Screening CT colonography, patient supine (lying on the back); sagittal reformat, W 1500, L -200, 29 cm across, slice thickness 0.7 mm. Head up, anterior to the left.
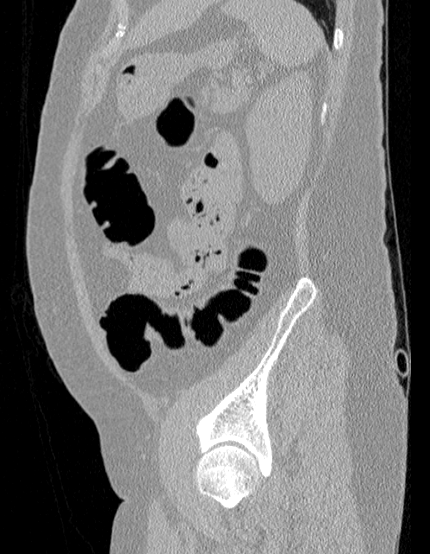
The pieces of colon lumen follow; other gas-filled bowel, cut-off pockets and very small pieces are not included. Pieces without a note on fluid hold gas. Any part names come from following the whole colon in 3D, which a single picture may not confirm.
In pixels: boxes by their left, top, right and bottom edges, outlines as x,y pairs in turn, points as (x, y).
The plane lies 8 cm left of the midline. The open lumen of the colon shows in 6 places.
Transverse colon at outline (98,148,102,152,114,152,100,169,109,170,120,158,124,160,128,167,125,173,134,174,146,204,152,210,154,220,150,233,134,245,126,240,112,241,106,236,104,230,111,223,97,221,93,209,98,204,95,199,89,203,85,196,87,158): 3.1 cm wide. Sigmoid colon near the descending colon at outline (125,294,143,295,164,317,165,314,169,318,175,317,183,338,183,344,179,347,171,347,147,320,142,337,149,343,150,353,135,370,123,368,111,353,107,331,100,323,102,317,108,316,106,311,111,303): 2.7 cm wide. Splenic flexure at (l=157, t=98, r=193, b=145): 2.3 cm wide. Junction of the sigmoid and descending colon at outline (230,289,233,291,237,289,248,298,247,310,231,320,218,312,216,319,222,330,216,341,209,345,205,344,199,337,196,337,196,331,192,328,196,308,202,311,216,295): 1.8 cm wide. Junction of the sigmoid and descending colon at (l=234, t=272, r=259, b=293): 0.7 cm wide. Descending colon near the sigmoid colon at (l=239, t=249, r=265, b=271): 1.3 cm wide.